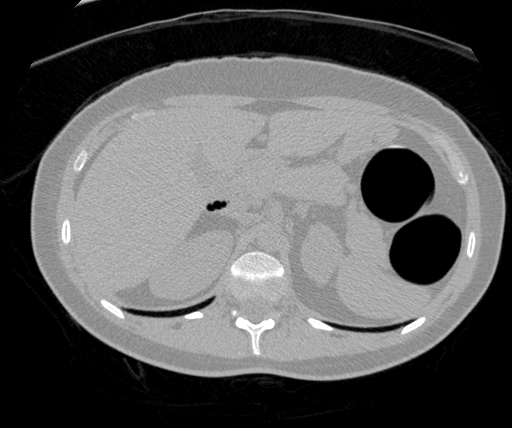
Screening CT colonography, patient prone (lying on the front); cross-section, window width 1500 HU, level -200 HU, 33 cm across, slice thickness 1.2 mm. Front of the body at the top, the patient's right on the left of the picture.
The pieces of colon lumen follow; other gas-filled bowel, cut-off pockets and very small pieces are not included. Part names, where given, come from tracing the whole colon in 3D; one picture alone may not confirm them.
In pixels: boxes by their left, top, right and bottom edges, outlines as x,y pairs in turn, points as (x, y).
Height: about 12 cm above the top of the iliac crests. Colon lumen: 2 pieces.
1. Transverse colon near the splenic flexure, on the patient's left: (l=361, t=149, r=433, b=221); 4.4 cm wide; filled with gas.
2. Descending colon, on the patient's left: (l=390, t=215, r=460, b=283); 4.0 cm wide; gas only.